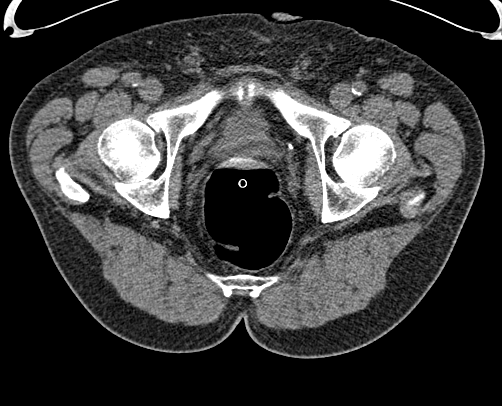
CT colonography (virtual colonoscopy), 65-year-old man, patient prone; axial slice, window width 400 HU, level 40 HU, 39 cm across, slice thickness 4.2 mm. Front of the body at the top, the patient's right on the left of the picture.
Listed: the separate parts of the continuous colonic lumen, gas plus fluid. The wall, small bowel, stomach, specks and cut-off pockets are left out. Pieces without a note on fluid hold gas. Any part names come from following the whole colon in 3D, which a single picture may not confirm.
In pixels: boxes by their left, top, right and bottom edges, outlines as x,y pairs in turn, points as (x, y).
The slice lies about 14 cm below the top of the iliac crests. One piece of colon lumen.
1. Rectum, across the midline: (l=206, t=170, r=290, b=268); 4.9 cm wide.
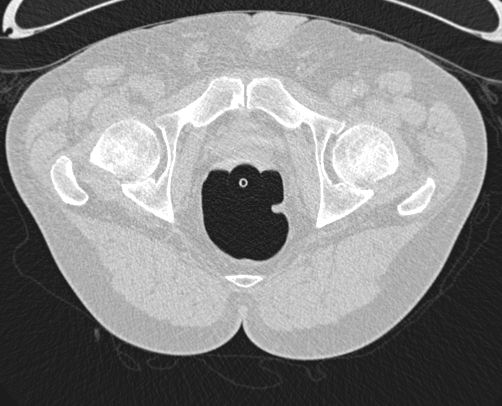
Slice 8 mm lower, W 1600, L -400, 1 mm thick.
Colon lumen: one piece.
1. Rectum, across the midline: (l=202, t=165, r=287, b=259); 5.3 cm wide.
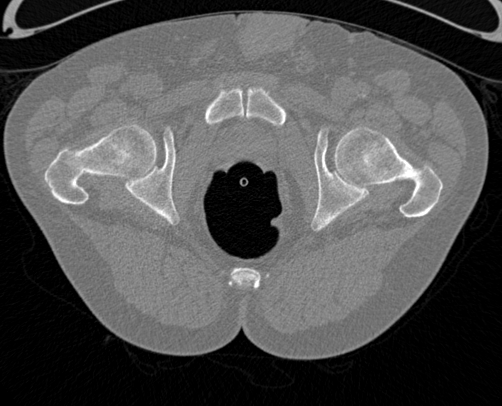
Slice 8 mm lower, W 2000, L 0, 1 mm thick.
The open lumen of the colon shows in one place.
1. Rectum, near the midline: (l=204, t=162, r=281, b=258); 5.4 cm wide.